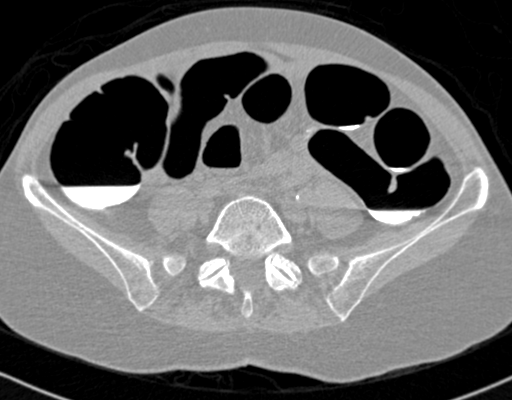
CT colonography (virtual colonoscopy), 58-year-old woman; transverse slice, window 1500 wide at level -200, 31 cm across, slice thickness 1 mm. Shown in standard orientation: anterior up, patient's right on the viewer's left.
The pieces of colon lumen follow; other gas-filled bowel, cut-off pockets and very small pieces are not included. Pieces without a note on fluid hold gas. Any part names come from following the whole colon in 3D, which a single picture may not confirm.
In pixels: boxes by their left, top, right and bottom edges, outlines as x,y pairs in turn, points as (x, y).
Patient supine (lying on the back): fluid settles along the posterior wall.
Level: about 2 cm below the top of the iliac crests. 4 separate pieces of colon lumen.
| Part | Side | Place | Width | Content |
| --- | --- | --- | --- | --- |
| colonic loop | on the patient's right | (l=51, t=77, r=167, b=209) | 4.4 cm | fluid fills about 15%, contrast-tagged, about 820 HU, up to 17 mm deep, fluid at (l=62, t=182, r=139, b=209) |
| colonic loop | on the patient's left | (l=305, t=65, r=389, b=129) | 3.7 cm | a little fluid, tagged bright, near 1320 HU, up to 4 mm deep, fluid at (l=339, t=124, r=357, b=129) |
| colonic loop | on the patient's left | outline (320,130,342,133,385,170,390,175,388,194,397,189,397,176,433,158,440,161,448,176,446,191,425,211,403,222,381,221,369,212,350,185,311,154,309,141) | 2.4 cm | fluid fills about 10%, tagged bright, near 1140 HU, up to 11 mm deep, fluid at (l=369, t=207, r=426, b=224) |
| colonic loop | on the patient's left | (l=374, t=108, r=429, b=171) | 3.2 cm | almost all gas |
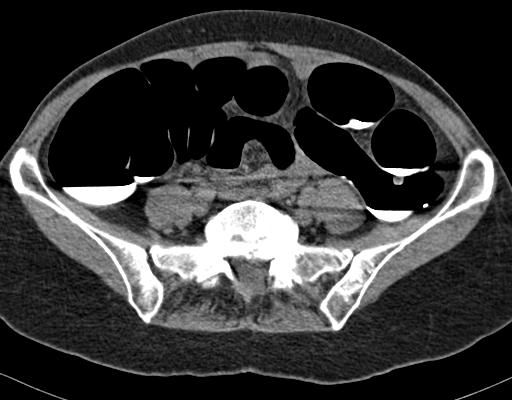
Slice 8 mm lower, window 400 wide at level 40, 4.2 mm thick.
4 separate pieces of colon lumen.
| Part | Side | Place | Width | Content |
| --- | --- | --- | --- | --- |
| colonic loop | on the patient's right | outline (158,61,187,68,195,94,214,111,208,144,202,154,191,152,189,119,184,145,179,149,167,124,165,139,172,157,153,178,136,180,137,174,131,167,133,154,129,152,125,163,117,161,114,165,134,184,125,197,95,204,68,193,50,164,52,145,68,113,101,82,126,70,137,71,152,88,154,84,143,67) | 4.7 cm | 10% of it is fluid, contrast-tagged, about 750 HU, up to 15 mm deep, fluid at (l=135, t=175, r=153, b=181) and (l=63, t=181, r=134, b=204) |
| colonic loop | on the patient's left | outline (306,111,347,133,394,186,401,187,408,178,430,174,439,182,438,191,400,218,377,216,368,209,367,200,350,177,323,166,301,146,296,130,301,114) | 2.5 cm | 5% of it is fluid, tagged (980 HU), up to 9 mm deep, fluid at (l=368, t=205, r=411, b=219) |
| colonic loop | on the patient's left | (l=309, t=64, r=392, b=126) | 3.4 cm | a little fluid, tagged (1560 HU), fluid at (l=347, t=114, r=367, b=126) |
| colonic loop | on the patient's left | (l=373, t=111, r=434, b=174) | 3.4 cm | fluid fills about 5%, contrast-tagged, about 1590 HU, up to 5 mm deep, fluid at (l=389, t=167, r=415, b=174) |
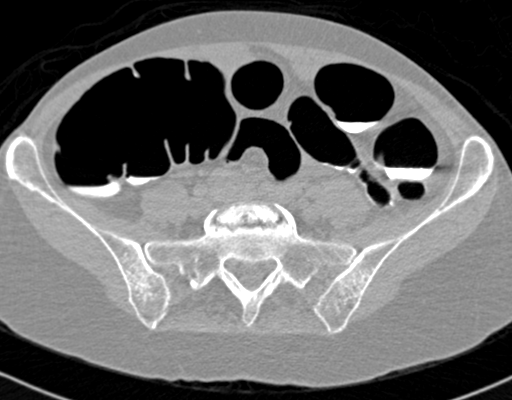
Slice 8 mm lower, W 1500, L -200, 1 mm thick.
Colon lumen: 5 pieces.
| Part | Side | Place | Width | Content |
| --- | --- | --- | --- | --- |
| colonic loop | on the patient's right | (l=55, t=58, r=234, b=196) | 5.2 cm | about 5% fluid, contrast-tagged, about 700 HU, up to 9 mm deep, fluid at (l=128, t=175, r=155, b=184) and (l=68, t=183, r=115, b=196) |
| colonic loop | on the patient's left | outline (300,97,311,99,345,135,355,154,352,160,345,164,322,161,299,143,291,129,292,121,288,119,288,114,291,105) | 2.3 cm | gas, with bright residue at its wall |
| colonic loop | on the patient's left | (l=315, t=64, r=393, b=131) | 3.4 cm | 5% of it is fluid, tagged (1970 HU), up to 7 mm deep, fluid at (l=339, t=121, r=369, b=131) |
| colonic loop | on the patient's left | (l=361, t=171, r=387, b=202) | 0.8 cm | gas |
| colonic loop | on the patient's left | outline (411,118,418,120,430,133,436,148,434,163,422,168,429,170,429,173,416,181,423,189,418,197,405,197,401,193,399,185,406,180,400,176,390,177,383,153,381,151,375,155,374,152,378,137,386,129) | 3.2 cm | 15% of it is fluid, contrast-tagged, about 1540 HU, up to 12 mm deep, fluid at (l=386, t=165, r=430, b=183) |